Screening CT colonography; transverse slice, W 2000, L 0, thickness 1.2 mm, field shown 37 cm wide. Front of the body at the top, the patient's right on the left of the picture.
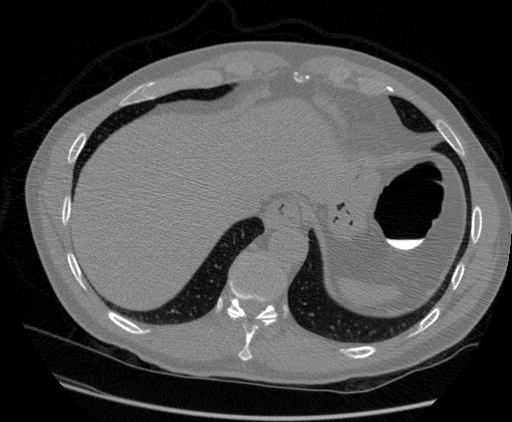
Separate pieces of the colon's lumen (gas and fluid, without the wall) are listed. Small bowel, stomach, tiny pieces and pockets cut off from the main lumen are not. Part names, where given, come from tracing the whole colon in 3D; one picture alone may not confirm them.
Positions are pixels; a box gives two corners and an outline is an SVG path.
Patient supine: fluid settles along the posterior wall.
Level: about 19 cm above the iliac crests. One piece of colon lumen.
1. Splenic flexure, on the patient's left: x1=375 y1=162 x2=442 y2=249; 4.0 cm wide; 10% of it is fluid, contrast-tagged, about 1220 HU, up to 9 mm deep, fluid at x1=387 y1=237 x2=422 y2=249.